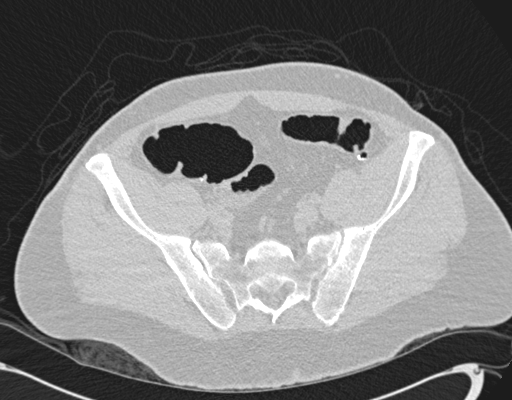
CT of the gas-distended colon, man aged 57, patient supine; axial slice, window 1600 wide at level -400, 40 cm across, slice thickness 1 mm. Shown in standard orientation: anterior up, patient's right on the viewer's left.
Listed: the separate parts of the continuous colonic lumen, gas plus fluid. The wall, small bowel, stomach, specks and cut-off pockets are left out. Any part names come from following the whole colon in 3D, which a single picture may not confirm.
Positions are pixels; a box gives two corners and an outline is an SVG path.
The slice lies about 7 cm below the top of the iliac crests. 2 separate pieces of colon lumen.
Colon, on the patient's right, at x1=143 y1=123 x2=252 y2=182: 4.0 cm wide, filled with gas. Colon, on the patient's left, at outline M300 115L308 118L313 116L337 118V140L346 132L353 120H361L364 125L369 124L368 137L361 148L358 143H354L351 145L352 150H348L336 141L300 139L285 133L283 121Z: 1.9 cm wide, gas-filled, no fluid.